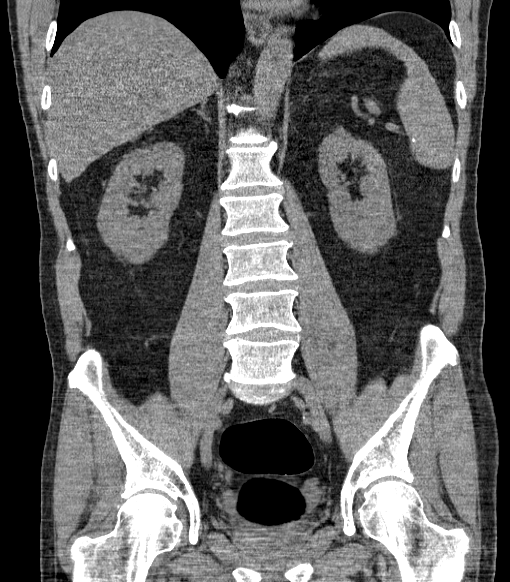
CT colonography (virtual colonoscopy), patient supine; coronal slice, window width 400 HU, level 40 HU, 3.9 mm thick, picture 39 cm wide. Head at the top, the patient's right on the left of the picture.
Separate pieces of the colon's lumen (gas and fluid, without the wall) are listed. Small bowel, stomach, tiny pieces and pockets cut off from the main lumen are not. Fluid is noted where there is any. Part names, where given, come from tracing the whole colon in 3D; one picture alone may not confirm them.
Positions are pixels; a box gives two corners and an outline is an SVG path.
The open lumen of the colon shows in 2 places.
1. Sigmoid colon near the rectum, near the midline: x1=222 y1=420 x2=312 y2=472; 3.9 cm wide.
2. Rectum, near the midline: x1=241 y1=482 x2=301 y2=522; 3.1 cm wide.